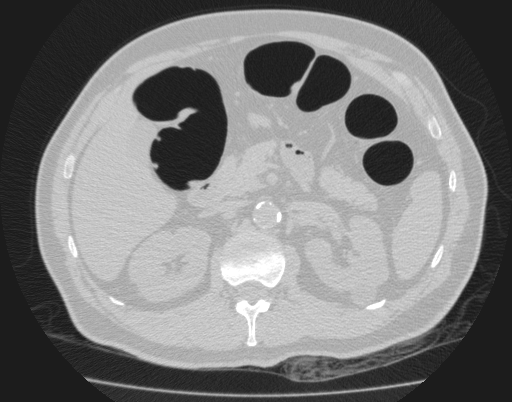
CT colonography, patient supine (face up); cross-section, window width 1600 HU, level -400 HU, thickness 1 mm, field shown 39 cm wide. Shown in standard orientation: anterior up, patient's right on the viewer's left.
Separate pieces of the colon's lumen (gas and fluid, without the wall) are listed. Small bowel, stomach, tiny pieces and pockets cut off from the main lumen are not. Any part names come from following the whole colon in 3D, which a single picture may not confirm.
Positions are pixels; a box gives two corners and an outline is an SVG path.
Height: about 11 cm above the top of the iliac crests. The open lumen of the colon shows in 5 places.
| Part | Side | Place | Width | Content |
| --- | --- | --- | --- | --- |
| transverse colon running into the right colic (hepatic) flexure | on the patient's right | x1=134 y1=67 x2=226 y2=189 | 3.9 cm | gas-filled, no fluid |
| transverse colon | near the midline | x1=244 y1=42 x2=314 y2=96 | 3.8 cm | no fluid |
| transverse colon | on the patient's left | x1=297 y1=56 x2=349 y2=110 | 3.1 cm | gas-filled, no fluid |
| left colic (splenic) flexure | on the patient's left | x1=346 y1=95 x2=396 y2=137 | 3.2 cm | filled with gas |
| descending colon near the left colic (splenic) flexure | on the patient's left | x1=363 y1=142 x2=412 y2=184 | 3.2 cm | filled with gas |